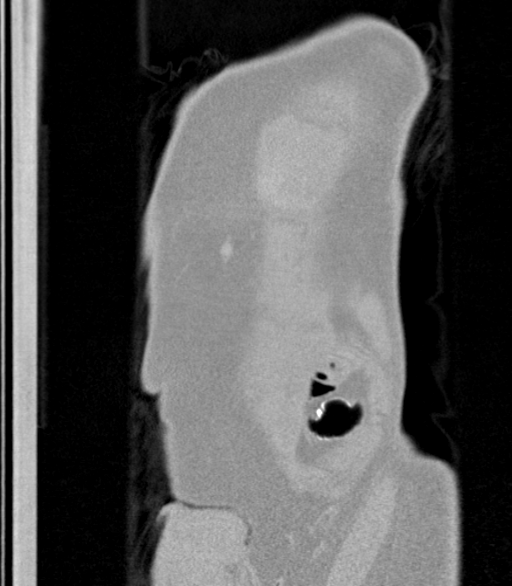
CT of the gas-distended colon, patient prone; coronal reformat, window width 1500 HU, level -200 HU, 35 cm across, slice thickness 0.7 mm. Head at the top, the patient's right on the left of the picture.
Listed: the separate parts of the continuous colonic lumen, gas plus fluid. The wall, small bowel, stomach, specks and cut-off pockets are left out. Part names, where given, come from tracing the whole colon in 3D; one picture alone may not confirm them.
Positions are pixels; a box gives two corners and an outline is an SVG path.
The open lumen of the colon shows in one place.
Sigmoid colon, on the patient's left, at x1=311 y1=399 x2=359 y2=438: 2.1 cm wide, gas-filled; some tagged residue lies along the wall.